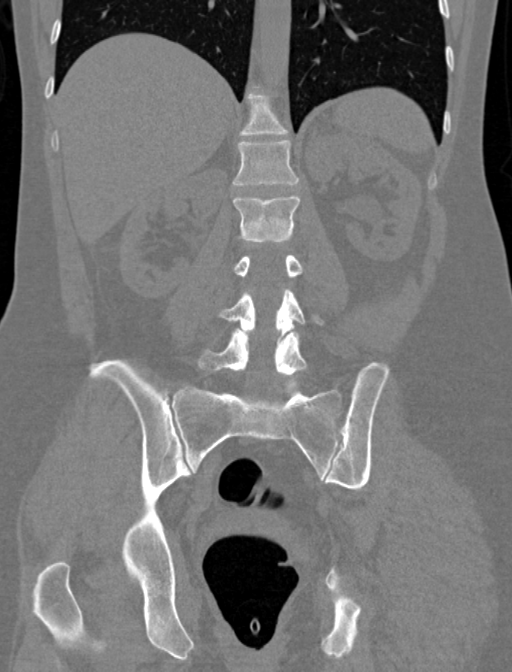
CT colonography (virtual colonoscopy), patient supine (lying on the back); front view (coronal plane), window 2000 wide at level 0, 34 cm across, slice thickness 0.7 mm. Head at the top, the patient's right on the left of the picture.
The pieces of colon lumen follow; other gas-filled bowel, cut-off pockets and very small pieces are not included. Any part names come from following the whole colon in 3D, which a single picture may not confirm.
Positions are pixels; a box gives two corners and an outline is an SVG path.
Colon lumen: 2 pieces.
1. Rectum, near the midline: outline M233 536L265 539L278 545L286 559L278 560L277 565L292 567L297 575L295 586L277 614L271 637L259 649L239 640L204 574L203 561L209 548Z; 4.8 cm wide; gas only.
2. Sigmoid colon, near the midline: x1=219 y1=458 x2=260 y2=502; 2.2 cm wide; filled with gas.